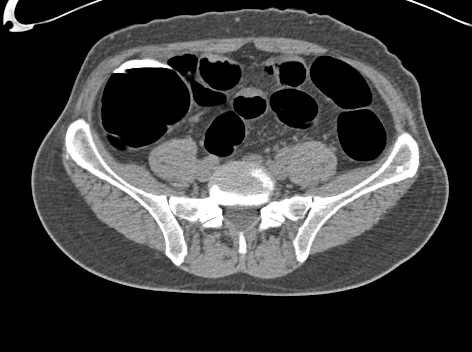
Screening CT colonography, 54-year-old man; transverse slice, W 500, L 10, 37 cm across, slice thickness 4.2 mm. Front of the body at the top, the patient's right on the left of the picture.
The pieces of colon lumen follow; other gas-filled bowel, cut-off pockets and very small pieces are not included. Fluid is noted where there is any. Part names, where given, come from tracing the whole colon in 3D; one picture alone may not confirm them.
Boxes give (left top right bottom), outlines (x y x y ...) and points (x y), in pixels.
The fluid lies against the anterior wall of the bowel, so the patient is prone (face down).
Level: about 3 cm below the top of the iliac crests. 5 separate pieces of colon lumen.
1. Colon, on the patient's right: (103 61 188 145); 5.4 cm wide; 5% of it is fluid, tagged (810 HU), fluid at (114 61 166 74).
2. Colon, near the midline: (206 113 243 155); 2.4 cm wide.
3. Colon, on the patient's left: (271 91 316 125); 2.1 cm wide.
4. Colon, on the patient's left: (311 57 369 107); 2.8 cm wide.
5. Colon, on the patient's left: (339 110 384 159); 3.4 cm wide.